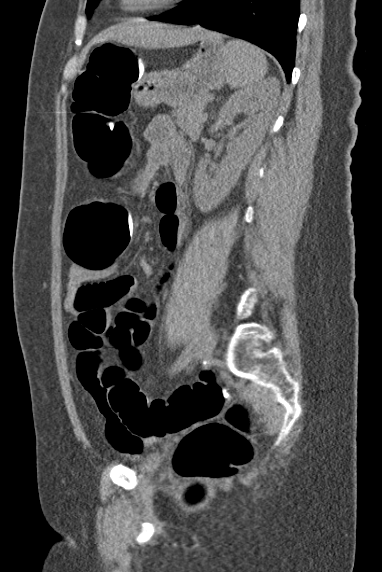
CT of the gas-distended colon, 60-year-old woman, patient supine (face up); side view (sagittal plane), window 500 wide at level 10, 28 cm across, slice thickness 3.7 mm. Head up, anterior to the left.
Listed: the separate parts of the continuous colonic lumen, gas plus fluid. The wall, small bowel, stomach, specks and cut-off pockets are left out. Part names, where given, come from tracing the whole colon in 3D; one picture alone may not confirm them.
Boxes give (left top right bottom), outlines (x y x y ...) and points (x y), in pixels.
The plane lies 4 cm left of the midline. Colon lumen: 10 pieces.
1. Transverse colon: (64 203 128 268); 3.8 cm wide; gas-filled; some tagged residue lies along the wall.
2. Splenic flexure running into the transverse colon: (73 45 137 114); 2.7 cm wide; gas, with bright residue at its wall.
3. Transverse colon: (73 114 130 176); 2.5 cm wide; gas-filled; some tagged residue lies along the wall.
4. Sigmoid colon: (103 368 122 386); 1.0 cm wide; no fluid.
5. Sigmoid colon: outline (125 380 132 382 137 387 136 391 143 395 146 409 157 400 167 408 177 390 188 387 193 391 196 383 218 388 221 402 211 416 196 419 175 431 165 430 161 435 143 435 130 428 121 417 121 411 115 409 110 401 111 391); 2.4 cm wide; gas only.
6. Sigmoid colon: (117 313 135 325); 0.8 cm wide; filled with gas.
7. Sigmoid colon: (122 350 136 365); 0.8 cm wide; no fluid.
8. Sigmoid colon: (129 302 142 310); 0.6 cm wide; gas only.
9. Rectum near the sigmoid colon: (174 424 250 475); 3.5 cm wide; filled with gas.
10. Upper rectum or lowest sigmoid colon: (228 408 244 426); 1.0 cm wide; gas only.